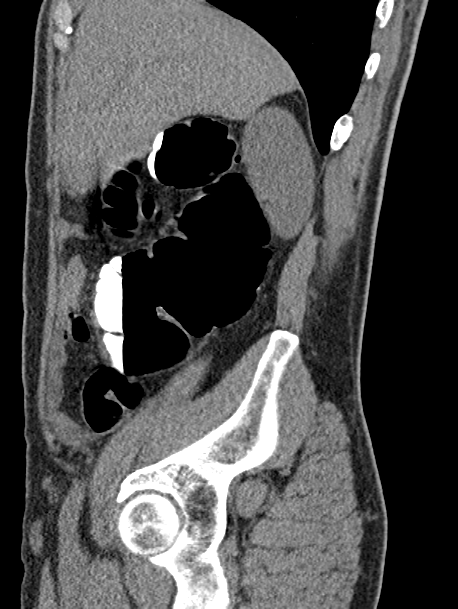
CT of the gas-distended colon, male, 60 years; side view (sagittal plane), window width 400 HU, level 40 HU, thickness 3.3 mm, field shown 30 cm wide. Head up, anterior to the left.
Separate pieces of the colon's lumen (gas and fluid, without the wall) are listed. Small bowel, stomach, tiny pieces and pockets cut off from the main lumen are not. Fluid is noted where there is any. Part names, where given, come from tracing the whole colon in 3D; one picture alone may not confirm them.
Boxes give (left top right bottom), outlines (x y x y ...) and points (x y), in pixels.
Patient prone: fluid settles along the front wall.
The plane lies 8 cm right of the midline. The open lumen of the colon shows in 6 places.
Stretch from the ascending colon to the cecum at outline (235 194 254 200 267 234 259 248 267 251 268 256 243 312 230 321 211 324 208 330 195 335 162 304 155 304 155 318 173 325 185 337 182 353 149 370 115 367 104 341 108 333 97 315 95 301 102 276 125 278 126 273 103 274 103 267 116 257 123 257 128 263 128 255 139 251 154 261 155 246 168 238 192 243 181 228 189 205 203 197): 5.7 cm wide, 15% of it is fluid, tagged bright, near 760 HU, up to 20 mm deep, fluid at (102 257 124 274) and (95 276 125 370). Transverse colon at (104 210 133 227): 0.9 cm wide. Transverse colon at outline (110 188 114 188 115 190 127 194 133 200 133 212 126 212 120 207 108 203 106 201 106 194): 1.0 cm wide. Transverse colon at (117 173 133 187): 0.8 cm wide. Hepatic flexure at (149 120 233 187): 3.6 cm wide, about 10% fluid, tagged bright, near 840 HU, up to 11 mm deep, fluid at (149 134 164 175). Ascending colon near the hepatic flexure at outline (228 175 238 176 241 179 239 181 242 184 246 185 248 188 248 192 240 193 229 192 228 190 208 190 212 185 224 184 225 182 229 182 229 180 226 180 224 178): 0.9 cm wide.